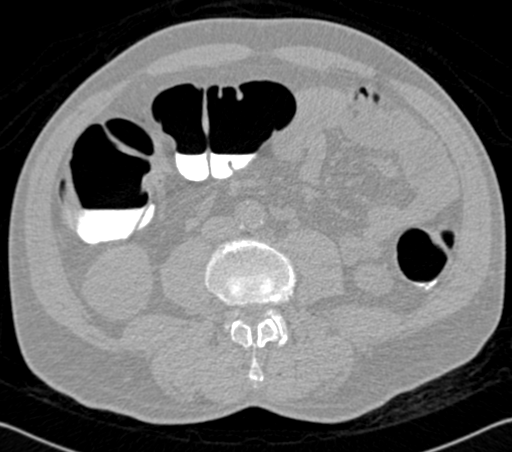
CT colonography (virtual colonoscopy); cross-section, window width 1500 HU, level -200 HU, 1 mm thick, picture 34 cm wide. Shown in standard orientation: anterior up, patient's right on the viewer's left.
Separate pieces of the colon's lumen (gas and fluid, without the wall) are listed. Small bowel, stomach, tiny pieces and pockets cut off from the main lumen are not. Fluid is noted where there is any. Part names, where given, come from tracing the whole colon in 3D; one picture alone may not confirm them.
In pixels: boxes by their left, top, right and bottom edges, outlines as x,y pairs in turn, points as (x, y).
The fluid lies against the back wall of the bowel, so the patient is supine (lying on the back).
The slice lies about 2 cm above the top of the iliac crests. The open lumen of the colon shows in 4 places.
| Part | Side | Place | Width | Content |
| --- | --- | --- | --- | --- |
| ascending colon | on the patient's right | (l=70, t=125, r=153, b=243) | 4.3 cm | fluid fills about 30%, tagged (820 HU), up to 26 mm deep, fluid at (l=82, t=205, r=153, b=243) |
| ascending colon near the cecum | on the patient's right | outline (113,119,126,120,143,130,150,139,152,152,150,154,146,154,125,143,114,135,106,124,108,121) | 1.4 cm | gas |
| transverse colon | near the midline | outline (264,81,279,84,292,95,295,110,290,120,279,129,273,128,248,162,230,175,209,175,199,180,185,177,177,165,176,140,164,131,162,122,153,114,156,97,185,84,202,90,200,125,206,140,204,151,210,152,209,88,216,86,220,99,223,88,231,87,235,99,240,101,244,97,242,84) | 3.6 cm | 20% of it is fluid, tagged (990 HU), up to 20 mm deep, fluid at (l=177, t=150, r=254, b=180) |
| descending colon | on the patient's left | (l=398, t=229, r=446, b=280) | 2.7 cm | gas, with bright residue at its wall |